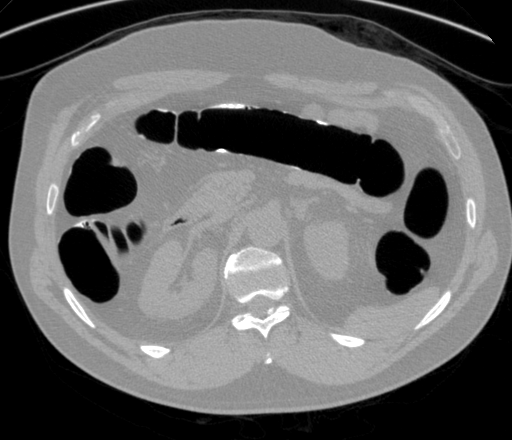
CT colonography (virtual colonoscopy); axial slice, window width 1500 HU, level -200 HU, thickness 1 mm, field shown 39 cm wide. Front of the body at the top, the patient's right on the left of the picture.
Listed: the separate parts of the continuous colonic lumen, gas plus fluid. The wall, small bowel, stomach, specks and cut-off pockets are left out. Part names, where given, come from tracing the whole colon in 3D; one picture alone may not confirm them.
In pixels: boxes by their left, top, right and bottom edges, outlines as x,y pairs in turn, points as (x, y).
Position: prone (lying on the front), as the fluid layers on the anterior side.
Height: about 14 cm above the top of the iliac crests. 8 separate pieces of colon lumen.
1. Colon, on the patient's right: (l=59, t=228, r=118, b=301); 3.3 cm wide; gas only.
2. Colon, on the patient's right: (l=64, t=148, r=135, b=215); 3.9 cm wide; no fluid.
3. Colon, on the patient's right: (l=113, t=232, r=126, b=248); 0.6 cm wide; filled with gas.
4. Colon, on the patient's right: (l=128, t=225, r=140, b=240); 0.9 cm wide; gas-filled, no fluid.
5. Colon, on the patient's right: (l=136, t=111, r=174, b=142); 2.1 cm wide; no fluid.
6. Colon, across the midline: outline (218,104,243,104,247,111,277,111,318,126,367,135,371,144,382,140,397,153,402,180,394,190,374,195,363,189,359,177,349,183,263,156,224,147,206,149,181,144,179,116,192,112,198,121,203,111); 3.7 cm wide; under 5% fluid, tagged (460 HU), up to 5 mm deep, fluid at (l=212, t=104, r=245, b=110).
7. Colon, on the patient's left: (l=376, t=232, r=429, b=293); 3.2 cm wide; gas only.
8. Colon, on the patient's left: (l=405, t=169, r=446, b=237); 3.0 cm wide; gas only.